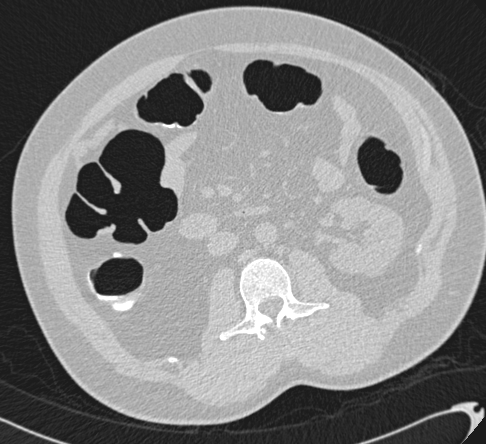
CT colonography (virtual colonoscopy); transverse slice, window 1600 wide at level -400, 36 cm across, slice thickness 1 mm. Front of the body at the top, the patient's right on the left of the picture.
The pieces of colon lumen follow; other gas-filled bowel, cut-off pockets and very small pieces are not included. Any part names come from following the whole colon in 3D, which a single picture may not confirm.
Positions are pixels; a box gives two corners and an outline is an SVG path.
Patient supine (lying on the back): fluid settles along the posterior wall.
The slice lies about 8 cm above the iliac crests. Colon lumen: 6 pieces.
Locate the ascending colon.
On the patient's right, x1=93 y1=259 x2=142 y2=310, 3.0 cm wide, fluid fills about 25%, contrast-tagged, about 480 HU, up to 15 mm deep, fluid at x1=97 y1=291 x2=134 y2=310.
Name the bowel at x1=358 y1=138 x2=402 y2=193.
Descending colon, 2.7 cm wide, gas only.
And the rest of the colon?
Cecum, on the patient's right, outline M127 130L150 134L160 142L164 156L158 183L173 192L175 215L156 230L138 217L136 221L146 236L137 243L115 239L113 222L98 228L92 237L79 236L66 220L74 194L95 212L107 214L104 207L90 202L77 190L79 172L85 165L96 163L113 193L119 194L121 183L99 159L108 143Z, 4.1 cm wide, no fluid.
Transverse colon, on the patient's right, x1=137 y1=74 x2=202 y2=125, 3.2 cm wide, gas, with bright residue at its wall.
Transverse colon, on the patient's right, outline M192 71H202L207 74L210 81L209 88L207 90L203 91L198 86L190 75Z, 1.0 cm wide, gas only.
Transverse colon, near the midline, x1=244 y1=60 x2=320 y2=110, 3.2 cm wide, no fluid.